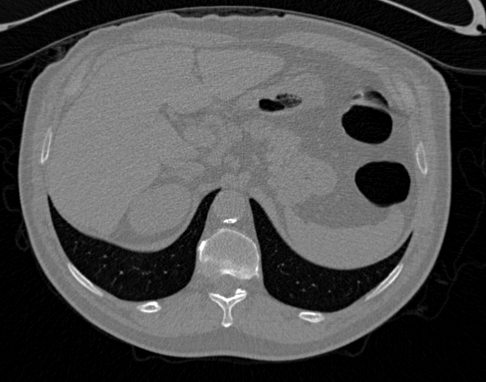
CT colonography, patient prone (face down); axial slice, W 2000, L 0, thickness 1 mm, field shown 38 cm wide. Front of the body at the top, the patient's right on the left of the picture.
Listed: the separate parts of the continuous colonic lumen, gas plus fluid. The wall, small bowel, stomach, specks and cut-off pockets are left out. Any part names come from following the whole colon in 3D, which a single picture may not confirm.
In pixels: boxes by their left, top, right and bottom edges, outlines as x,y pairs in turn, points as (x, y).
Height: about 15 cm above the iliac crests. Colon lumen: 2 pieces.
1. Transverse colon near the splenic flexure, on the patient's left: (l=342, t=106, r=391, b=142); 2.7 cm wide; gas only.
2. Descending colon, on the patient's left: (l=355, t=162, r=409, b=205); 3.3 cm wide; gas only.